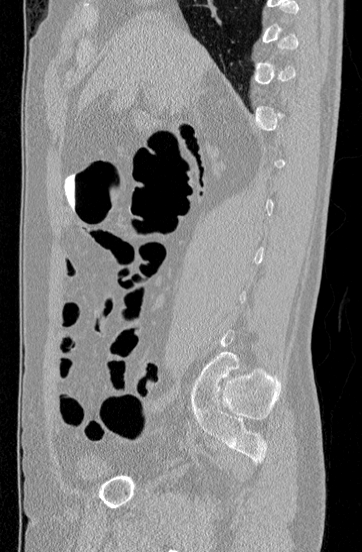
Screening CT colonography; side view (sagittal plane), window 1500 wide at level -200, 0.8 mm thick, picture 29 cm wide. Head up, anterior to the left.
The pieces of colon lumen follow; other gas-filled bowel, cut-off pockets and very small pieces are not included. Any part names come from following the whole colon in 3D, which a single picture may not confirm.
Pixels: a box is [left, top, right, bottom], an outline [x, y, x, y, ...], a point [x, y].
The fluid lies against the front wall of the bowel, so the patient is prone.
The plane lies 4 cm right of the midline. 3 separate pieces of colon lumen.
| Part | Place | Width | Content |
| --- | --- | --- | --- |
| transverse colon | [64, 161, 118, 223] | 3.4 cm | fluid fills about 15%, tagged bright, near 820 HU, up to 10 mm deep, fluid at [64, 174, 76, 208] |
| sigmoid colon near the rectum | [100, 394, 143, 438] | 2.9 cm | no fluid |
| transverse colon running into the right colic (hepatic) flexure | [131, 131, 191, 233] | 3.6 cm | filled with gas |